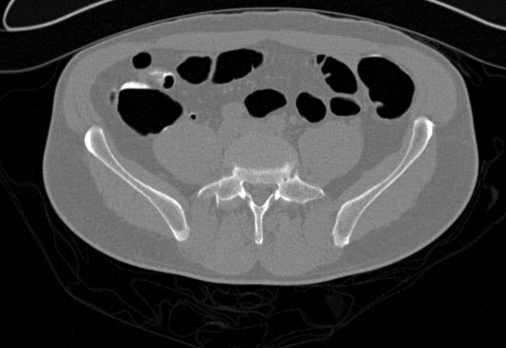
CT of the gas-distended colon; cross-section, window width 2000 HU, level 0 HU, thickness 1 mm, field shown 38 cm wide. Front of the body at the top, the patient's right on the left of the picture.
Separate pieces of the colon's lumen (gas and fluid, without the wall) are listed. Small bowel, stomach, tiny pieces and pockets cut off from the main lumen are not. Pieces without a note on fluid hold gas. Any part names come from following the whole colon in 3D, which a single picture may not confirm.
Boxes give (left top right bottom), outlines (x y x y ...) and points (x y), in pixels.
The fluid lies against the front wall of the bowel, so the patient is prone (face down).
The slice lies about 2 cm below the iliac crests. 2 separate pieces of colon lumen.
| Part | Side | Place | Width | Content |
| --- | --- | --- | --- | --- |
| cecum | on the patient's right | (118 82 181 134) | 3.1 cm | fluid fills about 10%, tagged bright, near 870 HU, up to 7 mm deep, fluid at (120 82 150 91) |
| junction of the sigmoid and descending colon | on the patient's left | outline (372 54 377 54 379 58 397 66 413 84 409 104 397 116 383 117 378 113 377 109 384 104 380 100 372 100 370 88 359 75 359 63 365 58 370 58) | 2.8 cm | gas |